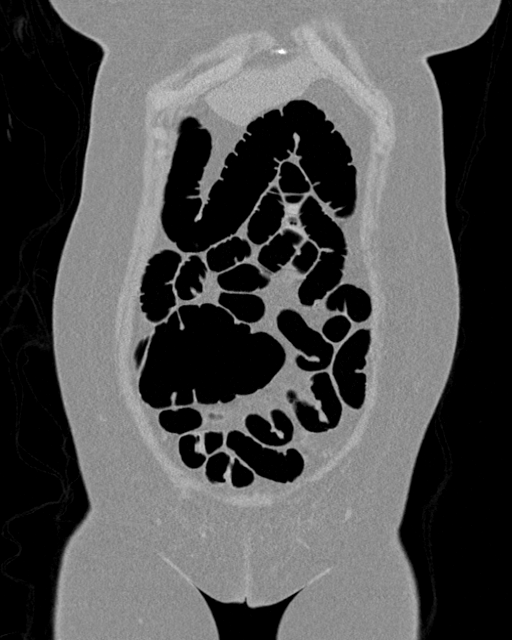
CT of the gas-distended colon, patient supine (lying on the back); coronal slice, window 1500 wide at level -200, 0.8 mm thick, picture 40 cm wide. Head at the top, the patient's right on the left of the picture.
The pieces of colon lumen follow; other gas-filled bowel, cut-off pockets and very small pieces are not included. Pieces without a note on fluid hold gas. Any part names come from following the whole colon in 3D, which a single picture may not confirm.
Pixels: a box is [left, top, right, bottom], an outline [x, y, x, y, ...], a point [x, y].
The open lumen of the colon shows in 4 places.
Cecum, on the patient's right, at [136, 340, 147, 364]: 0.6 cm wide. Cecum, on the patient's right, at [139, 304, 284, 407]: 6.0 cm wide. Transverse colon near the hepatic flexure, across the midline, at outline [294, 100, 313, 104, 332, 124, 329, 132, 339, 133, 349, 148, 346, 164, 355, 169, 351, 212, 337, 215, 344, 207, 333, 208, 318, 196, 314, 186, 321, 182, 312, 183, 301, 166, 300, 136, 294, 131, 292, 152, 272, 158, 276, 172, 236, 230, 203, 250, 180, 249, 167, 235, 162, 213, 182, 122, 193, 118, 210, 137, 209, 156, 193, 188, 198, 194, 185, 197, 200, 199, 196, 222, 213, 185, 224, 179, 227, 157, 237, 156, 237, 143, 252, 134, 248, 125, 275, 110, 282, 117]: 3.6 cm wide. Sigmoid colon, on the patient's left, at outline [360, 330, 368, 331, 369, 342, 363, 356, 364, 365, 360, 369, 353, 370, 357, 374, 363, 374, 365, 379, 362, 402, 358, 408, 355, 408, 349, 405, 341, 395, 333, 374, 333, 367, 341, 347]: 2.1 cm wide.